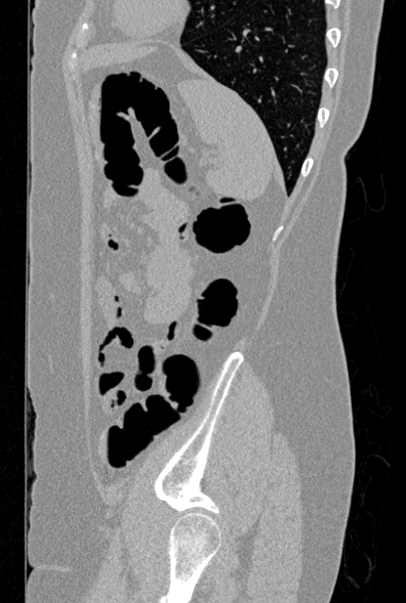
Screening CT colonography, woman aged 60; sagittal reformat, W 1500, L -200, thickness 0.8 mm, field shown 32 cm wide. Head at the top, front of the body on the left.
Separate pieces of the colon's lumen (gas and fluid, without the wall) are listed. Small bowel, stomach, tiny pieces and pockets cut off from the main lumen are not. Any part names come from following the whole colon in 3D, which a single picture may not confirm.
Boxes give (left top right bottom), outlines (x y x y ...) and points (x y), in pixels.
Patient prone (lying on the front): fluid settles along the front wall.
The plane lies 10 cm left of the midline. The open lumen of the colon shows in 8 places.
| Part | Place | Width | Content |
| --- | --- | --- | --- |
| stretch from the descending colon to the transverse colon | outline (132 72 139 74 140 83 144 79 164 93 177 140 157 156 150 139 161 126 147 135 131 105 127 114 116 112 129 124 131 147 142 171 139 183 126 185 136 189 134 194 121 195 105 173 109 162 104 155 105 143 101 137 87 134 79 124 91 111 89 102 95 86 110 75 128 77) | 2.7 cm | fluid fills about 10%, untagged (40 HU), up to 19 mm deep, fluid at (79 84 102 138) |
| sigmoid colon | outline (151 395 161 396 179 418 153 434 152 439 131 459 126 460 124 465 113 466 108 460 104 462 98 453 101 435 113 426 122 429 125 414 133 404 139 403 142 410 147 412 146 401) | 2.7 cm | fluid fills about 10%, not tagged, about 50 HU, up to 9 mm deep, fluid at (98 432 108 462) |
| descending colon | (162 146 177 160) | 0.4 cm | no fluid |
| junction of the sigmoid and descending colon | (163 355 198 412) | 2.5 cm | gas-filled, no fluid |
| descending colon | (165 158 185 182) | 1.4 cm | filled with gas |
| descending colon | (193 205 249 252) | 3.3 cm | gas-filled, no fluid |
| descending colon | (194 325 210 339) | 0.9 cm | filled with gas |
| descending colon | (198 279 236 326) | 2.5 cm | gas only |